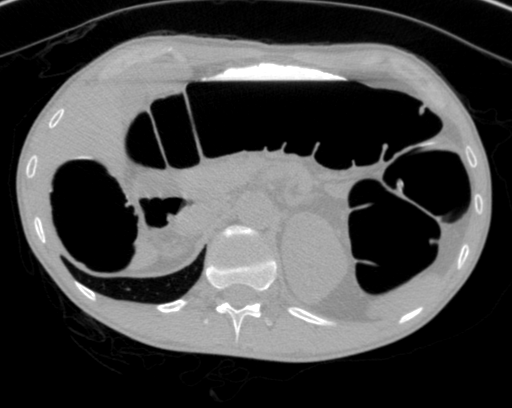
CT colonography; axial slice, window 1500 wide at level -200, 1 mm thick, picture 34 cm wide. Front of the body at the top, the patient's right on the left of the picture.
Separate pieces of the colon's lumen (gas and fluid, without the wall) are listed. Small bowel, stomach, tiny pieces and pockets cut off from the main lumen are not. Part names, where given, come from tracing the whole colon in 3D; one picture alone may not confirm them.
Positions are pixels; a box gives two corners and an outline is an SVG path.
Position: prone (lying on the front), as the fluid layers on the anterior side.
Height: about 13 cm above the iliac crests. 6 separate pieces of colon lumen.
1. Right colic (hepatic) flexure, on the patient's right: x1=51 y1=161 x2=136 y2=271; 4.8 cm wide; filled with gas.
2. Transverse colon, on the patient's right: outline M143 113L150 120L152 131L164 163L163 168L138 162L128 152L127 137L129 130L136 118Z; 2.0 cm wide; gas-filled, no fluid.
3. Transverse colon, on the patient's right: outline M180 95L185 105L198 157L197 162L184 167H176L169 163L151 109L155 101Z; 2.2 cm wide; filled with gas.
4. Transverse colon, on the patient's left: x1=187 y1=63 x2=441 y2=168; 5.5 cm wide; fluid fills about 10%, contrast-tagged, about 580 HU, up to 15 mm deep, fluid at x1=200 y1=63 x2=347 y2=84.
5. Descending colon near the left colic (splenic) flexure, on the patient's left: x1=349 y1=180 x2=439 y2=293; 4.6 cm wide; no fluid.
6. Transverse colon near the left colic (splenic) flexure, on the patient's left: outline M415 149L414 153L441 151L457 155L467 176L469 200L454 219L450 220V211L434 214L407 196L400 177L395 180L394 187L384 180L386 169L400 156Z; 3.9 cm wide; gas-filled, no fluid.
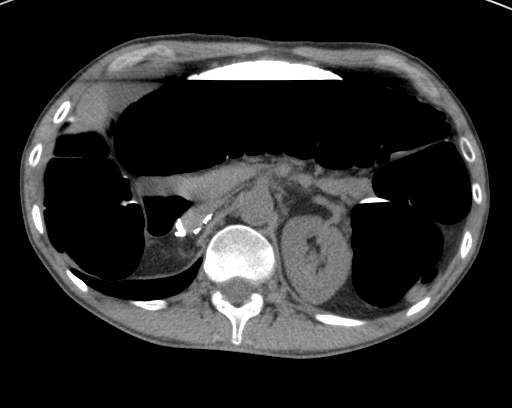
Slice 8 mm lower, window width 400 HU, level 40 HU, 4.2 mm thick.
5 separate pieces of colon lumen.
1. Right colic (hepatic) flexure, on the patient's right: x1=46 y1=159 x2=142 y2=277; 4.7 cm wide; gas-filled, no fluid.
2. Transverse colon near the right colic (hepatic) flexure, on the patient's right: x1=58 y1=137 x2=105 y2=155; 1.2 cm wide; filled with gas.
3. Transverse colon, across the midline: x1=115 y1=61 x2=448 y2=173; 5.8 cm wide; fluid fills about 10%, contrast-tagged, about 600 HU, up to 16 mm deep, fluid at x1=186 y1=61 x2=346 y2=84.
4. Descending colon, on the patient's left: x1=354 y1=204 x2=441 y2=304; 5.1 cm wide; gas-filled; some tagged residue lies along the wall.
5. Transverse colon, on the patient's left: outline M447 144L453 147L460 160L468 184V207L462 216L441 220L416 205L407 194L404 200H398L377 192L375 177L381 169Z; 4.0 cm wide; filled with gas.
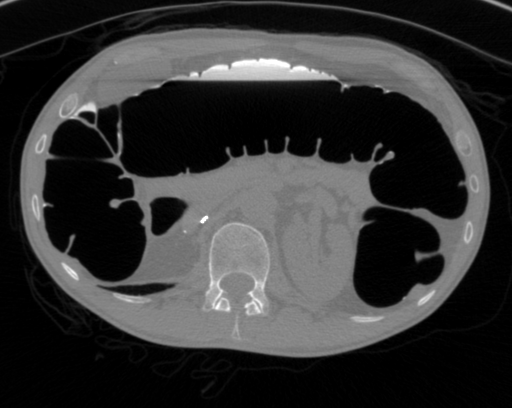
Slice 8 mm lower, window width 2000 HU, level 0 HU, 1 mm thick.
Colon lumen: 5 pieces.
1. Transverse colon running into the right colic (hepatic) flexure, on the patient's right: x1=44 y1=120 x2=145 y2=280; 4.6 cm wide; gas-filled, no fluid.
2. Transverse colon near the right colic (hepatic) flexure, on the patient's right: x1=81 y1=103 x2=96 y2=122; 0.5 cm wide; about 50% fluid, tagged (660 HU), up to 8 mm deep, fluid at x1=84 y1=103 x2=96 y2=114.
3. Transverse colon, on the patient's right: outline M111 106H115L118 112L117 121L115 124L116 151L98 127L99 111L108 109Z; 1.3 cm wide; no fluid.
4. Transverse colon, across the midline: outline M260 58L332 75L341 93L365 86L417 103L440 125L460 164L463 179L457 186L466 192L462 212L445 217L423 206L381 202L370 176L395 152L389 149L375 160L380 141L366 160L352 152L342 162L324 159L319 136L311 154H295L286 135L278 152L269 151L266 138L262 153L249 154L243 144L242 154L234 156L226 146L228 159L206 170L186 166L175 174L146 176L125 168L123 102L176 76Z; 6.0 cm wide; fluid fills about 10%, tagged bright, near 620 HU, up to 19 mm deep, fluid at x1=169 y1=58 x2=337 y2=85.
5. Descending colon, on the patient's left: x1=354 y1=208 x2=443 y2=306; 4.0 cm wide; filled with gas.